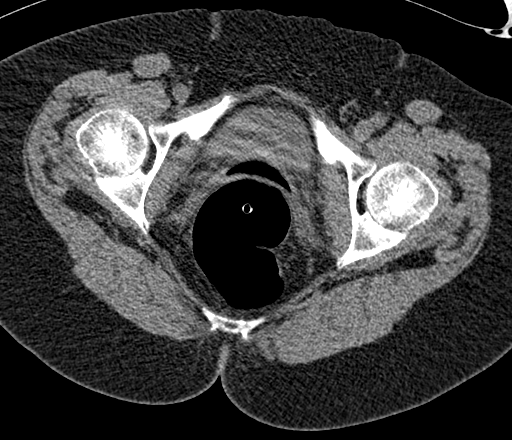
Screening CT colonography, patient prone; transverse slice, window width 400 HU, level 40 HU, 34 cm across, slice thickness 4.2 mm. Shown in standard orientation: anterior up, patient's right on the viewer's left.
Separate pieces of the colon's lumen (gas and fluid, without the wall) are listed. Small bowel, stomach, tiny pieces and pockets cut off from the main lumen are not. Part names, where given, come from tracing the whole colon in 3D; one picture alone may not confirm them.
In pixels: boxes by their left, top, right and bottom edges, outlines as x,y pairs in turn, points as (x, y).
Level: about 14 cm below the iliac crests. Colon lumen: one piece.
1. Rectum, near the midline: (l=194, t=183, r=288, b=305); 4.3 cm wide; gas-filled, no fluid.